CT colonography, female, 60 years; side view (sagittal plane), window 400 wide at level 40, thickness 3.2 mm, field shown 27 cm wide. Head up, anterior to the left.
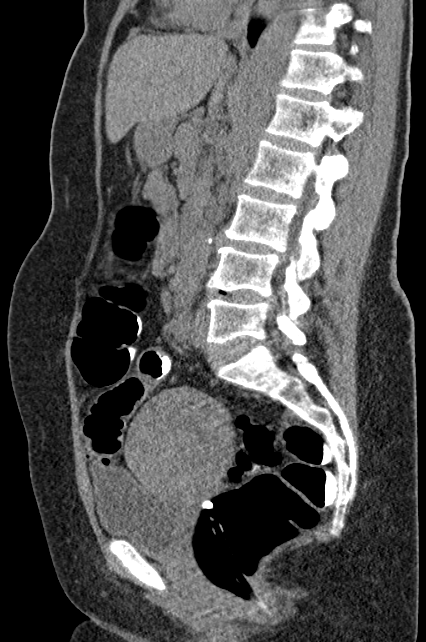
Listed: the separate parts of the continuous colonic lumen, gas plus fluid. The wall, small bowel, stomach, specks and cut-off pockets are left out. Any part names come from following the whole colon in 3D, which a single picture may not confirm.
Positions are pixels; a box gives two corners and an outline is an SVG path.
Patient supine (lying on the back): fluid settles along the back wall.
The plane lies in the midline. 11 separate pieces of colon lumen.
1. Transverse colon: outline M93 299L121 311L134 312L141 321V329L132 339L110 346L116 352L131 348L134 354L128 358L122 374L103 385L86 379L72 354L75 340L83 341L86 337L78 330L85 319V307Z; 2.6 cm wide; under 5% fluid, tagged (440 HU), up to 4 mm deep, fluid at x1=135 y1=319 x2=141 y2=334 and x1=127 y1=348 x2=134 y2=357.
2. Sigmoid colon: outline M133 378L142 390L138 397L134 398L130 409L116 417L121 422L117 428L119 432L114 437L117 447L113 451L99 450L93 438L85 432L86 420L94 414V407L100 404L102 396Z; 1.9 cm wide; filled with gas.
3. Transverse colon: outline M108 289H110L114 294H117L121 291L129 290L135 292L139 300L138 305H128L123 303L122 301L116 300L112 296H107L104 293V291Z; 0.9 cm wide; gas only.
4. Transverse colon: x1=117 y1=210 x2=156 y2=256; 2.0 cm wide; gas-filled, no fluid.
5. Sigmoid colon: x1=141 y1=352 x2=160 y2=375; 1.1 cm wide; gas-filled; some tagged residue lies along the wall.
6. Rectum: outline M205 513L209 526L207 529L214 537L227 569L231 573L232 581L245 593L244 595L238 594L229 587L217 584L200 561L196 538L197 533L201 529L199 527Z; 1.4 cm wide; gas-filled, no fluid.
7. Rectum: outline M262 476L276 478L314 512L316 519L312 525L303 526L286 517L294 534L259 555L252 570L247 572L233 550L223 521L212 513L216 511L217 498L239 491Z; 4.0 cm wide; gas-filled, no fluid.
8. Colon: x1=218 y1=532 x2=241 y2=576; 0.2 cm wide; filled with gas.
9. Sigmoid colon: outline M240 417H246V421L249 426L262 427L267 432L270 451V459L268 462L262 460L253 448L248 444L246 436L247 431L243 427L238 425V418Z; 1.4 cm wide; filled with gas.
10. Upper rectum or lowest sigmoid colon: outline M292 465L314 468L315 470H320L323 475L325 472H331L334 476L332 480L335 486L332 504H317L304 490L287 479L283 472L287 467Z; 1.9 cm wide; about 30% fluid, tagged bright, near 1530 HU, up to 10 mm deep, fluid at x1=321 y1=472 x2=335 y2=505.
11. Sigmoid colon near the rectum: outline M297 428H305L317 436L321 442L325 443L330 456L328 461L322 465L320 462L306 460L290 449L288 445V437L286 435L288 431L296 430Z; 1.6 cm wide; 15% of it is fluid, tagged (710 HU), up to 8 mm deep, fluid at x1=319 y1=442 x2=330 y2=464.